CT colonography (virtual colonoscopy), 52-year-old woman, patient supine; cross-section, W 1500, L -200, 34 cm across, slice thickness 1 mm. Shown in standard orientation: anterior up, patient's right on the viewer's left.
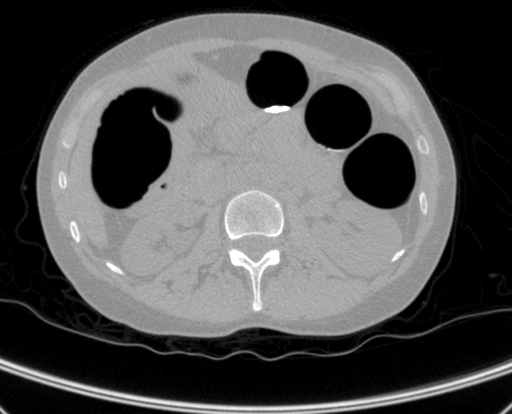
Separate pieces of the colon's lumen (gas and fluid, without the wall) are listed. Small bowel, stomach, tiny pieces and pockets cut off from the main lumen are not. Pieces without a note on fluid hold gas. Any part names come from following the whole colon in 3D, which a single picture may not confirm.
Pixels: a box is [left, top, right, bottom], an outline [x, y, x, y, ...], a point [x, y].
Height: about 9 cm above the iliac crests. The open lumen of the colon shows in 4 places.
Right colic (hepatic) flexure running into the ascending colon, on the patient's right, at [92, 89, 178, 207]: 4.9 cm wide. Transverse colon, near the midline, at [247, 51, 307, 111]: 3.6 cm wide, fluid fills about 5%, tagged (1520 HU), up to 5 mm deep, fluid at [263, 104, 290, 111]. Transverse colon near the left colic (splenic) flexure, on the patient's left, at [305, 85, 370, 148]: 4.0 cm wide. Descending colon, on the patient's left, at [343, 134, 414, 207]: 4.3 cm wide.